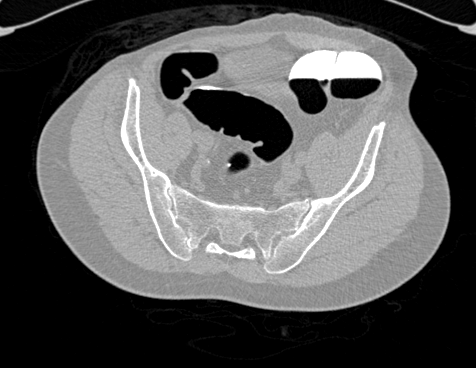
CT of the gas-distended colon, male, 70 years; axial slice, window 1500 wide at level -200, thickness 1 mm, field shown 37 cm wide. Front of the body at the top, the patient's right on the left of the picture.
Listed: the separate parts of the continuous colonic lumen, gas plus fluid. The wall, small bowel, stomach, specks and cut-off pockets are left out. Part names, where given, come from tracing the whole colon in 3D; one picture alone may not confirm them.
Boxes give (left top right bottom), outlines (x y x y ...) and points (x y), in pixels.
Patient prone (lying on the front): fluid settles along the anterior wall.
Height: about 7 cm below the top of the iliac crests. 4 separate pieces of colon lumen.
| Part | Side | Place | Width | Content |
| --- | --- | --- | --- | --- |
| colon | on the patient's right | outline (191 50 203 50 204 53 212 54 217 62 215 71 201 77 194 77 186 68 182 67 180 69 181 73 190 82 187 86 182 87 183 91 176 98 167 97 161 85 161 69 164 61 173 54 190 53) | 1.9 cm | gas-filled, no fluid |
| colon | across the midline | outline (198 89 236 92 271 106 288 124 292 135 290 143 280 154 266 160 253 150 263 145 261 139 254 142 243 139 239 133 226 134 223 126 218 130 211 128 184 103 191 92) | 3.1 cm | gas-filled; some tagged residue lies along the wall |
| colon | near the midline | (230 154 247 169) | 1.1 cm | no fluid |
| colon | on the patient's left | (289 50 381 113) | 3.6 cm | fluid fills about 60%, contrast-tagged, about 970 HU, up to 25 mm deep, fluid at (289 50 381 81) |
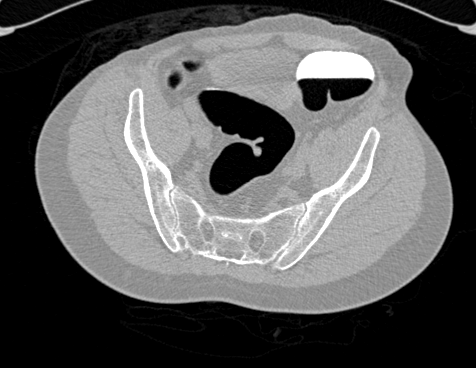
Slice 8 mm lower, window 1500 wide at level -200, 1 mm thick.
The open lumen of the colon shows in 2 places.
| Part | Side | Place | Width | Content |
| --- | --- | --- | --- | --- |
| colon | across the midline | outline (203 91 229 92 266 106 293 131 291 146 269 172 256 175 227 193 216 191 210 182 213 164 234 143 249 146 253 155 259 157 262 148 257 144 264 137 251 139 223 131 203 109 199 98) | 3.0 cm | gas only |
| colon | on the patient's left | (297 51 373 110) | 3.5 cm | about 60% fluid, tagged bright, near 970 HU, up to 24 mm deep, fluid at (297 51 373 81) |
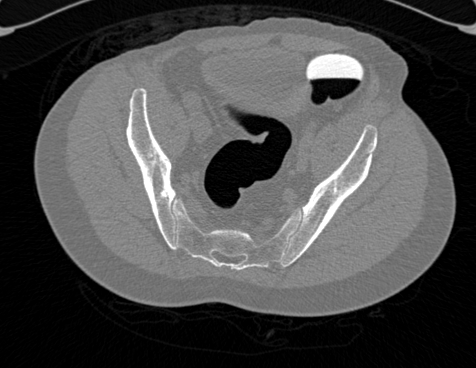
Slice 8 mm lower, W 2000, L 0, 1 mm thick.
2 separate pieces of colon lumen.
| Part | Side | Place | Width | Content |
| --- | --- | --- | --- | --- |
| colon | near the midline | outline (246 115 280 122 289 131 290 144 270 177 239 186 235 202 223 207 210 197 205 187 206 170 211 160 232 141 245 140 260 145 269 134 268 130 257 134 248 131 238 117) | 3.6 cm | no fluid |
| colon | on the patient's left | (309 53 362 103) | 3.3 cm | 60% of it is fluid, tagged bright, near 970 HU, up to 22 mm deep, fluid at (309 53 362 80) |